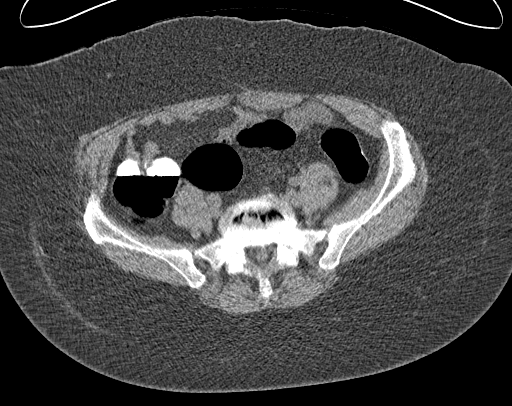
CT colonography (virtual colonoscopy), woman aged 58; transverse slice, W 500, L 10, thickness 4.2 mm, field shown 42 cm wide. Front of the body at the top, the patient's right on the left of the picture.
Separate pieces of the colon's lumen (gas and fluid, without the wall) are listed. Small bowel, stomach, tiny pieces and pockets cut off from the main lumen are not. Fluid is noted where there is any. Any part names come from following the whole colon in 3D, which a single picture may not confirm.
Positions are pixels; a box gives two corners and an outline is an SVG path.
Position: prone, as the fluid layers on the anterior side.
The slice lies about 3 cm below the iliac crests. Colon lumen: 4 pieces.
1. Colonic loop, on the patient's right: x1=115 y1=158 x2=179 y2=215; 3.1 cm wide; about 35% fluid, tagged (970 HU), up to 19 mm deep, fluid at x1=118 y1=158 x2=179 y2=180.
2. Colonic loop, on the patient's right: x1=183 y1=145 x2=241 y2=188; 3.5 cm wide.
3. Colonic loop, near the midline: x1=239 y1=122 x2=294 y2=148; 2.0 cm wide.
4. Colonic loop, on the patient's left: outline M340 130L354 137L359 152L366 162V171L360 178L354 180L353 178L348 179L344 177L335 161L323 147V139L326 133Z; 2.4 cm wide.